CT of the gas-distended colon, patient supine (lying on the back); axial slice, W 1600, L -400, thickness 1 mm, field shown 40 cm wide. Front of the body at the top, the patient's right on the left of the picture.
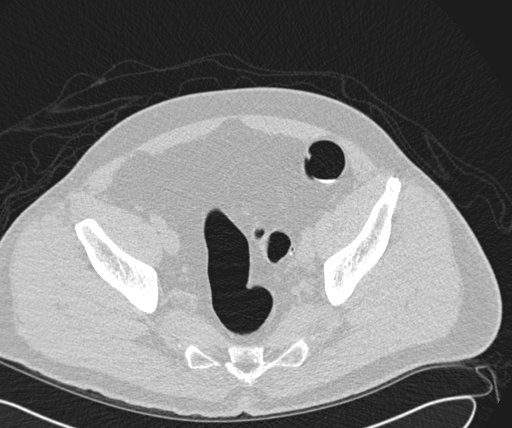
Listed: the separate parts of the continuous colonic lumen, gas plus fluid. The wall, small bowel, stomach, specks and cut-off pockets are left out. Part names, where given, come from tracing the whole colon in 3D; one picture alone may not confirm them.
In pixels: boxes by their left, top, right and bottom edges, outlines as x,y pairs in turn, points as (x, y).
The slice lies about 10 cm below the iliac crests. Colon lumen: 3 pieces.
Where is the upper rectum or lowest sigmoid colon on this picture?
Near the midline, outline (214,211,224,215,246,240,245,287,248,290,261,287,271,297,266,317,249,332,228,328,213,306,205,224), 3.4 cm wide, filled with gas.
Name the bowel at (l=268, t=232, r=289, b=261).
Sigmoid colon, 1.6 cm wide, no fluid.
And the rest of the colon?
Sigmoid colon, on the patient's left, (l=305, t=141, r=344, b=178), 2.6 cm wide, gas, with bright residue at its wall.